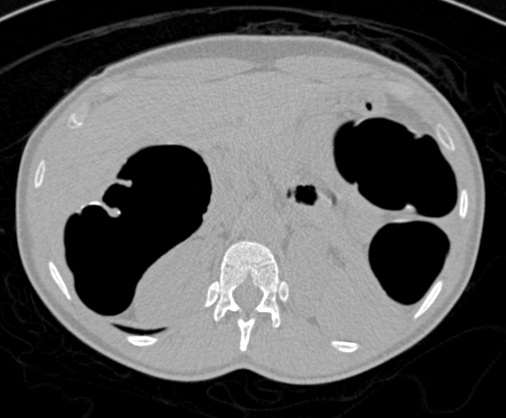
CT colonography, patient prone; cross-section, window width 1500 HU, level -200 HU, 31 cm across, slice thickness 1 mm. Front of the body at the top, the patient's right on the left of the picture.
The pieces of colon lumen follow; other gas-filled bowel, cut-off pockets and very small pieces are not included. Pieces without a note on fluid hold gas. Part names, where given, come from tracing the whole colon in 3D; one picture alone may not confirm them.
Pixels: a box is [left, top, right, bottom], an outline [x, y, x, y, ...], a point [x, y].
The slice lies about 14 cm above the iliac crests. 3 separate pieces of colon lumen.
1. Loop of colon, on the patient's right: outline [171, 145, 196, 153, 206, 166, 210, 193, 201, 222, 145, 269, 122, 311, 99, 313, 76, 290, 74, 273, 66, 258, 67, 222, 92, 202, 99, 203, 109, 217, 117, 218, 121, 210, 107, 204, 103, 197, 114, 184, 132, 186, 130, 178, 118, 177, 128, 159, 149, 147]; 4.8 cm wide.
2. Loop of colon, on the patient's left: [334, 118, 456, 216]; 4.5 cm wide.
3. Loop of colon, on the patient's left: [369, 221, 448, 303]; 4.3 cm wide.